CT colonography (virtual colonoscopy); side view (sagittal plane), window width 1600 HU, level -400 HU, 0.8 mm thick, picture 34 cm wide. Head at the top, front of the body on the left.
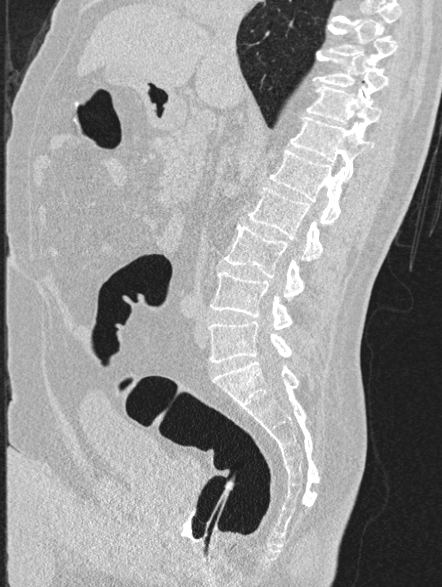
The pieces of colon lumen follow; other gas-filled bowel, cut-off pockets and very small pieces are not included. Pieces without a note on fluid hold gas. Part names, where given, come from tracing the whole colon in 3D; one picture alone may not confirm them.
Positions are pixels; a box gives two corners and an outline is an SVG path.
The fluid lies against the front wall of the bowel, so the patient is prone (lying on the front).
The plane lies in the midline. Colon lumen: 4 pieces.
1. Transverse colon: outline M99 90H104L109 94L111 106L119 122L120 139L113 148L102 147L98 144L84 132L80 121L75 119V109L84 106Z; 2.8 cm wide; almost all gas.
2. Sigmoid colon: outline M154 254L162 255L171 267L164 299L152 305L141 292L136 293V301L126 294L121 295L130 311L123 324H114L118 347L109 355L105 365L98 357L93 341L100 290L118 270L142 256Z; 3.1 cm wide.
3. Rectum near the sigmoid colon: outline M153 376L176 385L171 404L179 394H190L251 437L269 473L268 505L253 531L244 534L219 528V518L237 484L233 472L225 480L207 520L199 521L205 523L203 534L196 538L182 532L191 514L187 509H198L199 497L210 479L226 478L231 471L228 467H216L212 447L204 450L182 445L162 434L160 425L167 406L148 425L128 414V396L142 379Z; 3.7 cm wide; under 5% fluid, tagged bright, near 1430 HU, up to 9 mm deep, fluid at x1=187 y1=509 x2=196 y2=512 and x1=182 y1=517 x2=192 y2=536.
4. Colon: x1=206 y1=511 x2=217 y2=546; 0.3 cm wide.